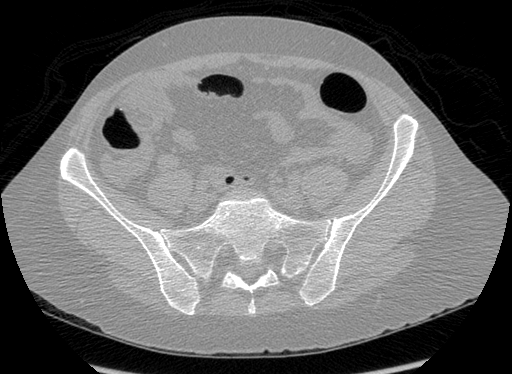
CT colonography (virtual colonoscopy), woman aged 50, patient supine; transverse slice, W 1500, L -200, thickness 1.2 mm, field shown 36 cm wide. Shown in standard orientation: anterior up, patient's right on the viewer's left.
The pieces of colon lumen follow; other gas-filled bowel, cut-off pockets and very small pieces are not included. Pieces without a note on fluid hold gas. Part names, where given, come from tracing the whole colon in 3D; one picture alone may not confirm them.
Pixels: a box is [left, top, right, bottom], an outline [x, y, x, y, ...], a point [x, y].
Level: about 5 cm below the iliac crests. One piece of colon lumen.
1. Sigmoid-descending junction, on the patient's left: [321, 73, 365, 111]; 2.4 cm wide.
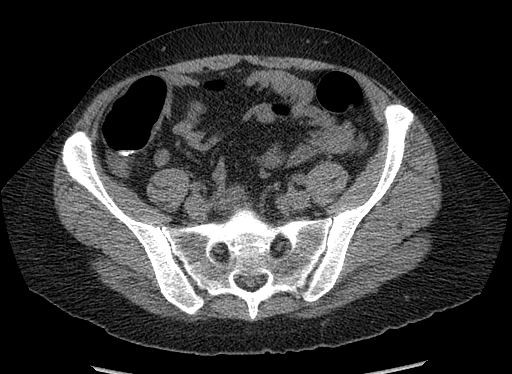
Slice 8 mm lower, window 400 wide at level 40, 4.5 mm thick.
One piece of colon lumen.
1. Sigmoid-descending junction, on the patient's left: [318, 73, 357, 110]; 2.4 cm wide.
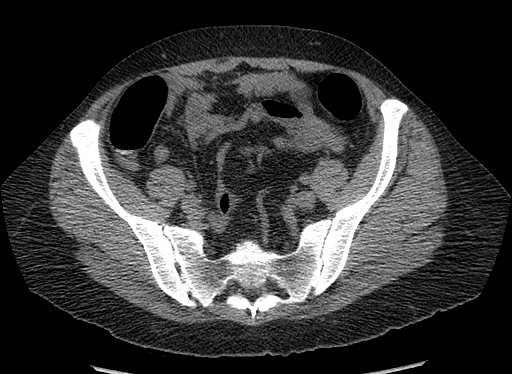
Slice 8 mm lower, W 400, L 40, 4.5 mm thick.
Colon lumen: one piece.
1. Sigmoid-descending junction, on the patient's left: [320, 75, 359, 117]; 2.5 cm wide.